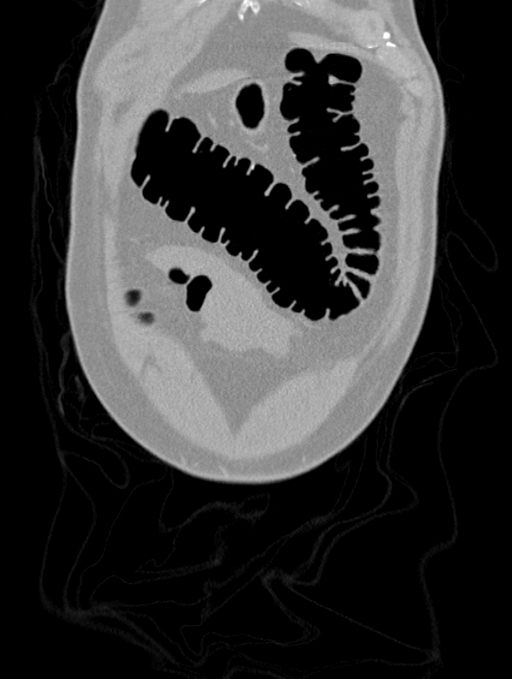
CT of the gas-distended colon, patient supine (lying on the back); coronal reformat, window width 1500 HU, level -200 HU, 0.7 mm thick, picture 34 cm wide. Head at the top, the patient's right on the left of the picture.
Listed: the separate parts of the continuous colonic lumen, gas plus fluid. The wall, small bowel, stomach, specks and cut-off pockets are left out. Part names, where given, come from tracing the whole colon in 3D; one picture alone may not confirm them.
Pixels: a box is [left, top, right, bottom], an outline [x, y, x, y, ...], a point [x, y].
Colon lumen: 4 pieces.
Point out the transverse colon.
Transverse colon running into the right colic (hepatic) flexure, across the midline, outline [158, 111, 167, 115, 165, 132, 175, 119, 194, 125, 199, 137, 193, 154, 208, 138, 210, 151, 217, 145, 227, 150, 223, 168, 234, 157, 234, 167, 249, 161, 246, 175, 256, 165, 266, 169, 272, 180, 265, 197, 275, 185, 286, 185, 290, 197, 283, 207, 302, 202, 308, 212, 303, 223, 313, 219, 324, 228, 319, 243, 331, 248, 324, 260, 335, 258, 330, 274, 339, 270, 333, 285, 347, 284, 355, 307, 336, 317, 326, 307, 318, 319, 304, 308, 292, 309, 296, 299, 283, 307, 272, 297, 280, 287, 269, 291, 272, 281, 258, 278, 263, 269, 249, 265, 257, 248, 246, 260, 241, 250, 231, 254, 226, 248, 231, 240, 222, 242, 224, 226, 216, 241, 202, 236, 204, 225, 192, 229, 194, 206, 179, 220, 166, 212, 168, 198, 162, 205, 161, 195, 148, 200, 143, 190, 151, 175, 139, 185, 132, 168, 140, 133], 4.2 cm wide, gas only; on the patient's left, outline [294, 49, 307, 50, 316, 64, 329, 54, 359, 62, 353, 82, 327, 75, 331, 87, 354, 88, 350, 110, 325, 110, 337, 114, 333, 123, 352, 115, 358, 140, 339, 149, 364, 144, 367, 154, 359, 160, 372, 162, 361, 174, 371, 174, 363, 185, 377, 185, 366, 195, 378, 198, 369, 209, 377, 219, 371, 228, 378, 234, 375, 250, 346, 245, 344, 236, 362, 230, 342, 230, 339, 224, 357, 215, 332, 218, 339, 204, 324, 209, 324, 199, 315, 198, 320, 191, 306, 189, 303, 169, 320, 157, 297, 159, 290, 139, 301, 131, 288, 129, 300, 118, 289, 119, 280, 108, 284, 85, 298, 87, 302, 82, 294, 78, 305, 75, 286, 66], 3.2 cm wide, filled with gas; on the patient's left, [346, 254, 377, 273], 1.1 cm wide, no fluid; on the patient's left, [346, 273, 368, 297], 0.7 cm wide, gas only.